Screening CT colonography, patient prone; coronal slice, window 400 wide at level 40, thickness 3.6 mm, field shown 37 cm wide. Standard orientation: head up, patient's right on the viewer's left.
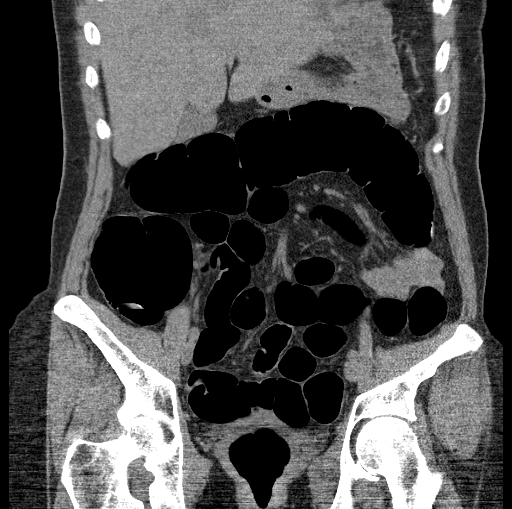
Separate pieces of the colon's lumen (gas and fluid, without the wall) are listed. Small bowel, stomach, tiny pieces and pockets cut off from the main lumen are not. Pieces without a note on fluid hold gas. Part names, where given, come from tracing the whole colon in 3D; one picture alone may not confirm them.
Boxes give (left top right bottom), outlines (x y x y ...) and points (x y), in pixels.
6 separate pieces of colon lumen.
1. Cecum-ascending junction, on the patient's right: (92 217 190 308); 4.9 cm wide.
2. Cecum-ascending junction, on the patient's right: (124 311 160 323); 1.0 cm wide.
3. Transverse colon near the hepatic flexure, across the midline: outline (316 102 350 112 369 110 381 117 382 129 401 135 414 153 415 175 429 192 425 241 399 239 384 219 388 210 380 210 365 191 374 180 359 184 351 166 296 172 277 184 253 181 251 187 244 174 244 208 236 213 210 207 150 210 133 197 133 173 144 158 152 156 154 162 181 146 189 159 189 144 206 135 230 139 244 173 236 137 247 123 268 117 274 123 281 112 289 123 291 110); 4.8 cm wide.
4. Rectum, near the midline: outline (262 433 277 437 276 441 282 441 287 452 287 455 282 457 286 459 282 460 285 462 282 463 280 472 271 482 268 496 265 497 267 498 265 505 263 502 258 502 266 501 260 498 264 497 261 495 256 499 257 489 253 488 240 473 232 458 233 447 239 440 243 441 246 437 253 439); 3.2 cm wide.
5. Sigmoid colon, on the patient's left: (304 374 341 422); 2.4 cm wide.
6. Junction of the sigmoid and descending colon, on the patient's left: (409 288 445 333); 2.5 cm wide.